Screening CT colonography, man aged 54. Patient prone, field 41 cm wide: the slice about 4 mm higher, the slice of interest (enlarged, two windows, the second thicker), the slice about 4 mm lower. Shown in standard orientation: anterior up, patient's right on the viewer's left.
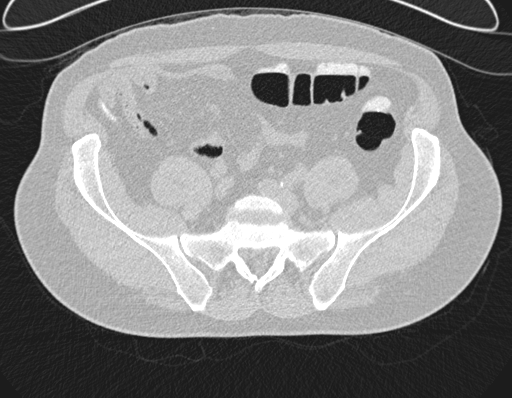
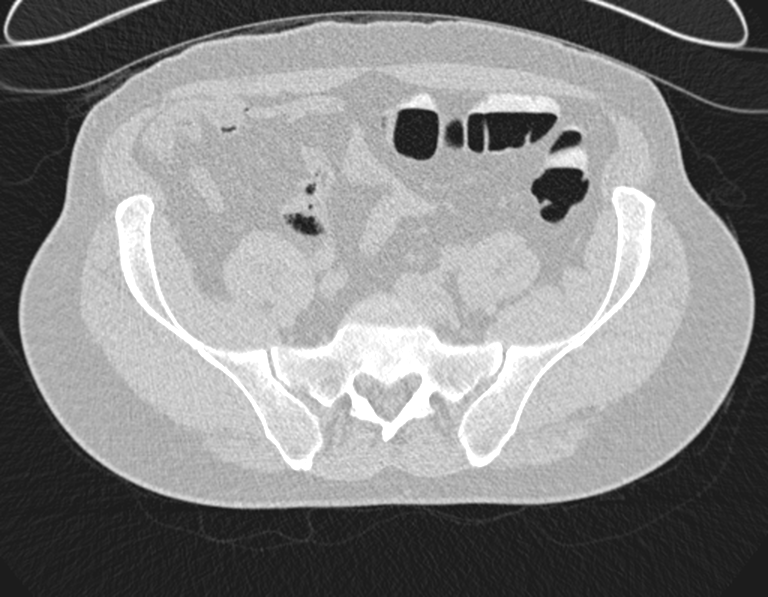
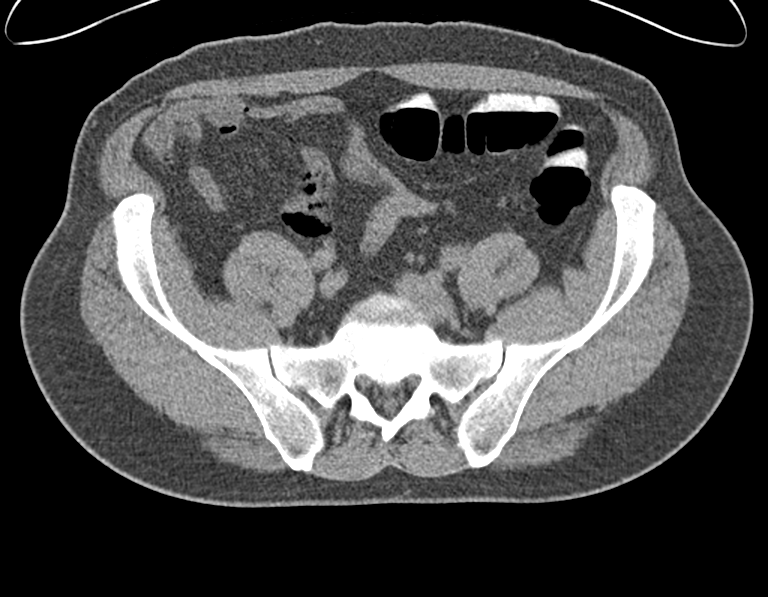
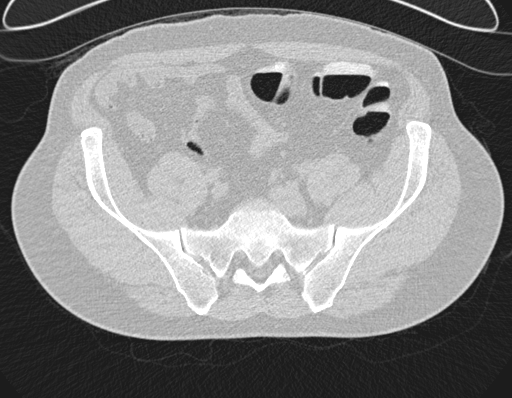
Height: about 5 cm below the top of the iliac crests.
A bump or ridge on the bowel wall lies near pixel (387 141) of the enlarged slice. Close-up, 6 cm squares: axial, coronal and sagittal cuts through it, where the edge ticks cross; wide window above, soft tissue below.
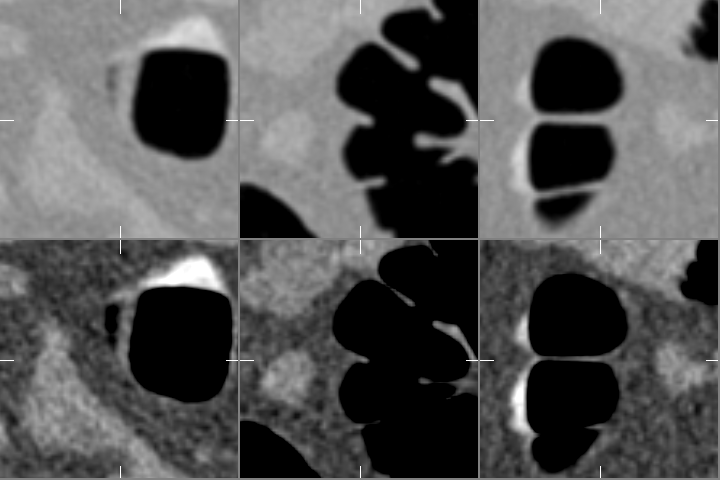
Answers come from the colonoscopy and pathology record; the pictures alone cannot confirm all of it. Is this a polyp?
No polyp was recorded on CT or at colonoscopy, so this is likely a fold or residue.